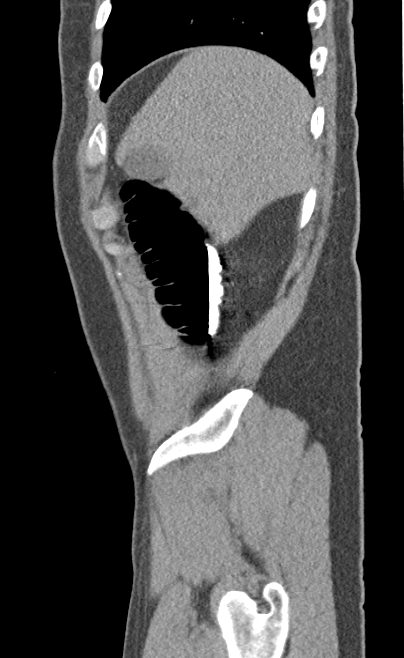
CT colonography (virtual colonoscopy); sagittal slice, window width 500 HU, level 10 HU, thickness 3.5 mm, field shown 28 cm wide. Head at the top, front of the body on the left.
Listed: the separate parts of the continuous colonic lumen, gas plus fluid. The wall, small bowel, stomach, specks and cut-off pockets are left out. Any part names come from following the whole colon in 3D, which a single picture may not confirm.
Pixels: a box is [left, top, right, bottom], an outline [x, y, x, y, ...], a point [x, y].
Patient supine (lying on the back): fluid settles along the posterior wall.
The plane lies 11 cm right of the midline. Colon lumen: one piece.
Ascending colon near the right colic (hepatic) flexure at outline [132, 182, 172, 199, 200, 230, 201, 244, 216, 253, 221, 293, 213, 329, 206, 327, 199, 340, 181, 331, 191, 323, 176, 326, 165, 314, 166, 308, 186, 304, 159, 299, 159, 288, 177, 283, 155, 283, 163, 276, 148, 271, 163, 258, 145, 262, 144, 254, 155, 246, 140, 251, 139, 239, 133, 240, 130, 224, 139, 219, 127, 220, 127, 204, 139, 191, 126, 199, 123, 192]: 3.3 cm wide, about 10% fluid, tagged bright, near 1130 HU, up to 12 mm deep, fluid at [204, 243, 221, 332].